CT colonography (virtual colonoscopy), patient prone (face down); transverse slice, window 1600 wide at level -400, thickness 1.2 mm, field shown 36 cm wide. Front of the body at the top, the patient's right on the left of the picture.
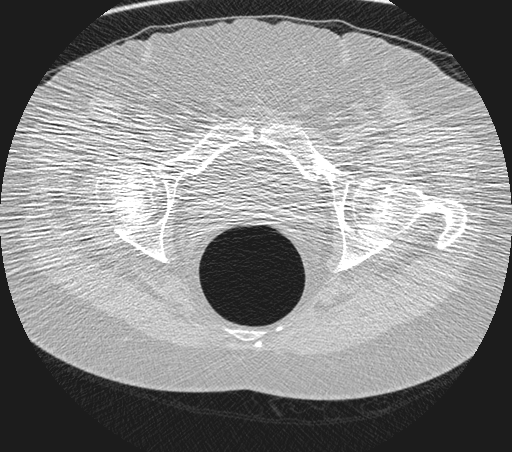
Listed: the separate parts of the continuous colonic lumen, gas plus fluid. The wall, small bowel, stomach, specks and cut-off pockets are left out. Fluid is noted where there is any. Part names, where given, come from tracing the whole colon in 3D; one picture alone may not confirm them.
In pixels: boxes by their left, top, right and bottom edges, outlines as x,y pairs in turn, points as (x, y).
Height: about 13 cm below the iliac crests. Colon lumen: one piece.
| Part | Side | Place | Width | Content |
| --- | --- | --- | --- | --- |
| rectum | across the midline | (l=200, t=221, r=304, b=325) | 6.9 cm | under 5% fluid, up to 4 mm deep, fluid at (l=245, t=221, r=269, b=226) |